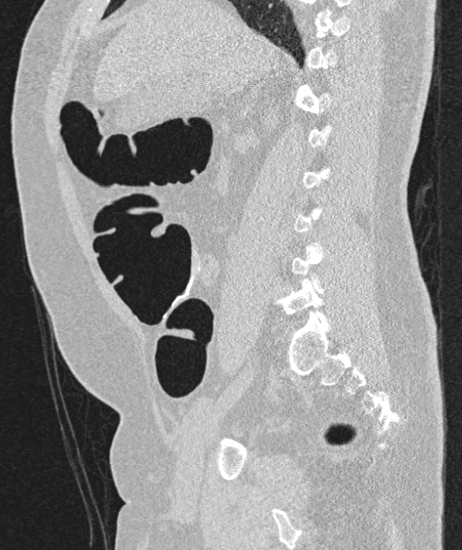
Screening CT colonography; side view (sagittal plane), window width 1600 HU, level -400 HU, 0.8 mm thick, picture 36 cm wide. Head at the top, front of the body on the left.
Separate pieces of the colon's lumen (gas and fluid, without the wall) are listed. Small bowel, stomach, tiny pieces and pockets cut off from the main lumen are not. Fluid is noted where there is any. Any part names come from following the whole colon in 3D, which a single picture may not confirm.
In pixels: boxes by their left, top, right and bottom edges, outlines as x,y pairs in turn, points as (x, y).
Position: supine (face up), as the fluid layers on the posterior side.
The plane lies 3 cm right of the midline. The open lumen of the colon shows in 4 places.
Transverse colon near the hepatic flexure at outline (71,101,79,102,92,115,101,136,96,146,99,157,112,135,125,135,135,157,137,146,133,136,137,132,179,118,190,126,191,118,199,118,211,129,205,166,200,172,191,168,192,177,186,182,178,179,163,184,152,180,136,185,100,184,74,164,61,134,61,111): 4.5 cm wide. Cecum at outline (132,195,148,196,156,205,132,206,125,211,132,215,160,214,161,221,149,231,152,238,164,235,171,224,180,225,189,238,189,258,199,264,191,287,174,297,155,324,141,321,122,299,114,287,124,279,123,274,110,282,93,246,96,238,116,230,112,226,96,231,98,213): 5.0 cm wide, under 5% fluid, contrast-tagged, about 220 HU, fluid at (l=184, t=261, r=199, b=290). Sigmoid colon at (l=156, t=299, r=212, b=396): 3.8 cm wide, gas, with bright residue at its wall. Rectum at (l=326, t=426, r=353, b=444): 1.3 cm wide.